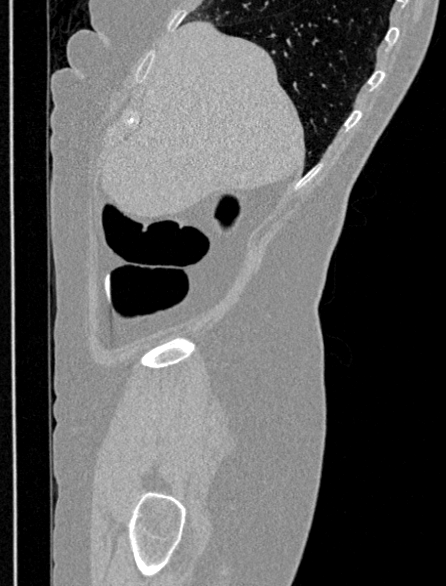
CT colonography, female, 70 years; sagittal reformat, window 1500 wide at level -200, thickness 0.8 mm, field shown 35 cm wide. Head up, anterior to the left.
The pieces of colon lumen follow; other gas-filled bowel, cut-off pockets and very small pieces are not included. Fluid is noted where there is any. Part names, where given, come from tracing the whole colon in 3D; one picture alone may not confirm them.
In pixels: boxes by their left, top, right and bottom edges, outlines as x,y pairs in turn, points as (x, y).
The fluid lies against the front wall of the bowel, so the patient is prone (lying on the front).
The plane lies 12 cm right of the midline. Colon lumen: 3 pieces.
1. Colonic loop: outline (106,205,140,223,142,233,152,223,166,220,177,223,180,229,184,226,196,228,207,239,208,248,198,260,185,265,128,261,107,243,103,225); 3.3 cm wide.
2. Colonic loop: (l=105, t=265, r=187, b=316); 3.8 cm wide; 5% of it is fluid, tagged (580 HU), up to 5 mm deep, fluid at (l=105, t=273, r=111, b=299).
3. Colonic loop: (l=215, t=196, r=238, b=225); 1.6 cm wide.